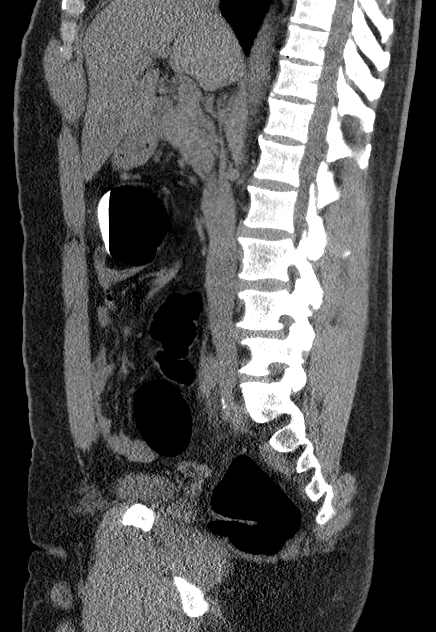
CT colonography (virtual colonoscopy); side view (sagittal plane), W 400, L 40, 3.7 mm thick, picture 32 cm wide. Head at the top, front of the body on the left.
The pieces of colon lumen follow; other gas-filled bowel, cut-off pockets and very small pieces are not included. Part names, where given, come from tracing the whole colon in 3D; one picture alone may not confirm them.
Positions are pixels; a box gives two corners and an outline is an SVG path.
The fluid lies against the front wall of the bowel, so the patient is prone (lying on the front).
The plane lies 1 cm right of the midline. The open lumen of the colon shows in 4 places.
Transverse colon at x1=98 y1=188 x2=163 y2=263: 4.5 cm wide, fluid fills about 15%, contrast-tagged, about 640 HU, up to 10 mm deep, fluid at x1=98 y1=192 x2=111 y2=252. Sigmoid colon at x1=135 y1=381 x2=188 y2=453: 3.7 cm wide, gas only. Sigmoid colon at x1=155 y1=296 x2=198 y2=355: 2.5 cm wide, gas only. Rectum at outline M239 459L247 460L270 482L297 516L294 528L281 536L273 550L247 549L235 542L234 535L223 525L222 530L218 527L224 523L250 529L264 526L256 518L228 515L214 507L218 486Z: 3.5 cm wide, filled with gas.